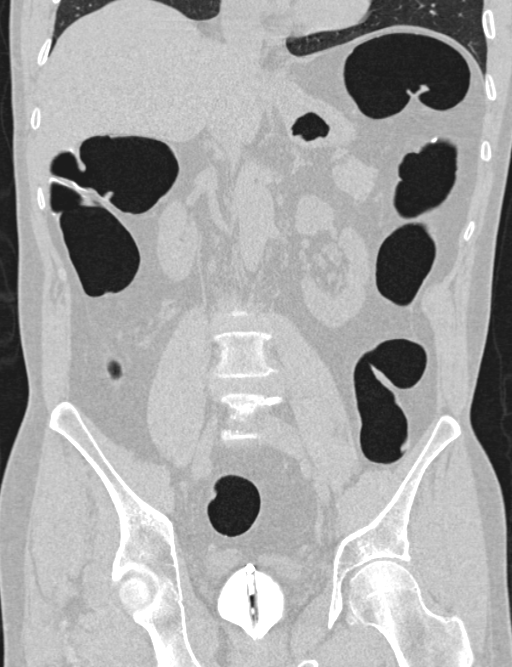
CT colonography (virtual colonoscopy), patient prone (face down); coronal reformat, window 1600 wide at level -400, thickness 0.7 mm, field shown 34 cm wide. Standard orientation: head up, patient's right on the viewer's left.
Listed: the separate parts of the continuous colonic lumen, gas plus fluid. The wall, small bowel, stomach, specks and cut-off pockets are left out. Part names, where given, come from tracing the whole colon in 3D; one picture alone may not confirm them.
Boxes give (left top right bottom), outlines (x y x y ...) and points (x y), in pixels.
The open lumen of the colon shows in 7 places.
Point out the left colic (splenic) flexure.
On the patient's left, (345 34 469 118), 4.3 cm wide, no fluid.
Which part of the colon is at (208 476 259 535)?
Rectosigmoid region, 2.9 cm wide, gas-filled, no fluid.
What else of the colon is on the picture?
Stretch from the transverse colon to the ascending colon, on the patient's right, outline (96 136 142 137 162 142 176 160 177 172 152 206 138 213 117 207 110 199 114 195 112 190 102 195 91 186 74 190 82 207 108 211 129 233 138 253 137 268 126 286 116 292 90 295 70 257 61 226 63 211 53 213 50 209 48 183 54 176 53 159 61 152 74 154 77 168 83 173 86 165 80 148), 4.3 cm wide, almost all gas.
Rectum, near the midline, (218 566 284 627), 2.1 cm wide, fluid-filled, almost no gas, tagged bright, near 920 HU.
Descending colon near the sigmoid colon, on the patient's left, outline (398 339 420 346 425 362 416 382 404 388 368 363 374 377 391 392 406 423 406 435 399 446 401 455 390 462 378 462 368 458 362 449 363 423 355 369 364 355 385 341), 2.9 cm wide, filled with gas.
Descending colon, on the patient's left, (376 225 434 304), 3.5 cm wide, filled with gas.
Transverse colon, on the patient's left, (395 142 455 216), 3.3 cm wide, filled with gas.